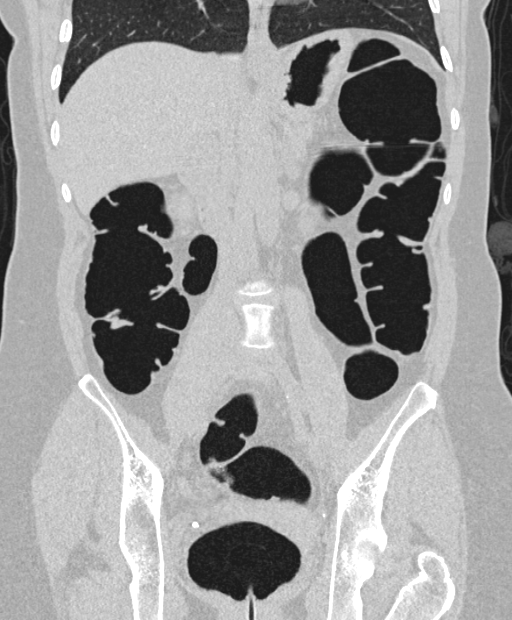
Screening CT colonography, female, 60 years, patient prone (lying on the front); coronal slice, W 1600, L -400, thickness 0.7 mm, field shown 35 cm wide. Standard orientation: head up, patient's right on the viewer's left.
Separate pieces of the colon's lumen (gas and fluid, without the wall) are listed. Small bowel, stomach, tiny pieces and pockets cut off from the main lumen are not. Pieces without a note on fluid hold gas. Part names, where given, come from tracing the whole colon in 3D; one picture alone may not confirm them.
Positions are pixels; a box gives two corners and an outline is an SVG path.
10 separate pieces of colon lumen.
| Part | Side | Place | Width |
| --- | --- | --- | --- |
| colonic loop | on the patient's right | outline M141 183L162 192L160 211L171 225L166 237L146 222L136 227L171 258L164 264L169 281L148 294L156 293L150 298L156 300L174 288L189 311L180 329L155 322L158 329L178 334L176 346L165 364L153 359L158 369L150 371L142 390L128 393L105 374L92 326L102 320L114 330L134 322L120 318L118 307L101 317L89 313L86 277L96 235L109 230L93 224L92 209L103 198L116 207L119 202L109 193Z | 4.7 cm |
| rectum | near the midline | x1=188 y1=522 x2=299 y2=599 | 4.4 cm |
| colonic loop | near the midline | outline M245 394L251 399L256 414L253 432L238 434L244 443L236 454L219 461L212 455L204 463L200 446L210 423H215L218 427L223 426L226 421L216 417V414L232 399Z | 2.2 cm |
| colonic loop | near the midline | x1=227 y1=447 x2=310 y2=500 | 3.4 cm |
| colonic loop | on the patient's left | outline M326 233L338 235L344 243L356 292L353 301L368 327L369 342L349 344L342 341L316 313L302 256L312 240Z | 3.1 cm |
| colonic loop | on the patient's left | x1=310 y1=151 x2=371 y2=214 | 3.6 cm |
| colonic loop | on the patient's left | x1=339 y1=59 x2=440 y2=175 | 5.4 cm |
| colonic loop | on the patient's left | x1=344 y1=351 x2=397 y2=399 | 3.0 cm |
| colonic loop | on the patient's left | outline M370 40L387 42L393 45L399 53L397 55L380 59L377 62L363 66L357 70L349 71L348 67L354 51L359 44Z | 1.6 cm |
| colonic loop | on the patient's left | outline M436 162L443 163L444 170L441 176L433 177L440 185L433 211L426 219V232L421 240L402 234L395 236L411 248L412 254L424 256L430 290L429 300L421 306L427 312L424 339L418 350L404 354L376 339L377 330L386 325L374 324L366 295L384 286H365L361 271L373 262H360L357 249L369 238L382 237L384 231L374 228L362 232L358 221L367 201L388 198L380 192L382 186L399 187L426 164Z | 3.2 cm |